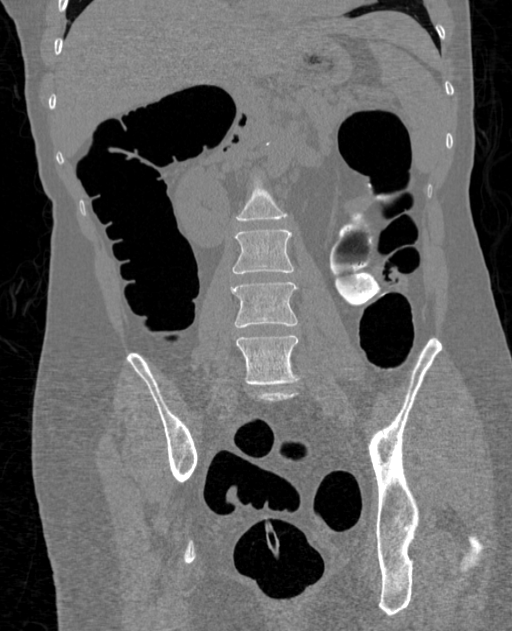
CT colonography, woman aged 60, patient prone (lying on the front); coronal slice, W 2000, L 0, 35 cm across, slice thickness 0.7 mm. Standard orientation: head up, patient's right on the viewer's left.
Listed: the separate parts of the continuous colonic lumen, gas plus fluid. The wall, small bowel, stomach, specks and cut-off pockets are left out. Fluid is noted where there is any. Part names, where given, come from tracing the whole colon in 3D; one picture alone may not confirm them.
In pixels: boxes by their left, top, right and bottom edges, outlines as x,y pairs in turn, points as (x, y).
Colon lumen: 9 pieces.
1. Hepatic flexure running into the ascending colon, on the patient's right: outline (200,85,219,87,235,107,216,145,204,144,183,160,173,154,163,166,135,147,106,148,157,171,155,179,166,185,176,228,196,264,192,321,181,329,152,330,148,316,135,313,125,294,136,280,121,274,130,259,114,254,113,245,123,239,108,236,113,222,101,222,92,204,101,195,87,193,77,166,102,122,117,120,125,132,124,115); 4.3 cm wide.
2. Sigmoid colon, near the midline: outline (220,451,227,451,284,479,298,495,297,508,272,509,267,499,261,508,256,508,251,502,243,503,238,496,238,486,231,484,225,491,224,502,232,505,233,510,218,513,211,509,204,491,210,465); 2.4 cm wide.
3. Rectum, near the midline: outline (270,519,297,528,323,563,319,578,292,596,268,595,256,579,239,572,235,565,238,541,263,520,265,543,273,557,279,559,280,540); 2.9 cm wide.
4. Sigmoid colon, near the midline: (l=235, t=420, r=273, b=456); 2.3 cm wide.
5. Sigmoid colon, near the midline: (l=282, t=443, r=304, b=459); 1.0 cm wide.
6. Sigmoid colon, on the patient's left: (l=314, t=471, r=361, b=530); 3.1 cm wide.
7. Descending colon, on the patient's left: (l=330, t=225, r=380, b=305); 2.4 cm wide; part gas, part fluid.
8. Descending colon, on the patient's left: (l=338, t=111, r=410, b=193); 4.4 cm wide.
9. Descending colon near the sigmoid colon, on the patient's left: (l=360, t=293, r=413, b=366); 3.7 cm wide.